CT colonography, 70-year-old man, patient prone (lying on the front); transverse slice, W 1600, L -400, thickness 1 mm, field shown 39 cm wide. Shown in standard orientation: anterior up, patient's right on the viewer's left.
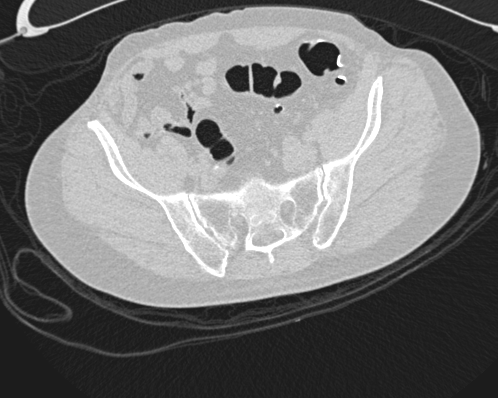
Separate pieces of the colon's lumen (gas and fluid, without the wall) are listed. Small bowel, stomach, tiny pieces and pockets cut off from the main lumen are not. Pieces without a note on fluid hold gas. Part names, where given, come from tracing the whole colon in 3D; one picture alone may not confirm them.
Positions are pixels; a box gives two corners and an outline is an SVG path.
The slice lies about 8 cm below the top of the iliac crests. 4 separate pieces of colon lumen.
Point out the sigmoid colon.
Near the midline, outline M203 120H209L215 123L218 128V132L221 135L218 140L227 141L232 148V151L228 155L216 159L211 152L212 147L204 145L199 140L196 129Z, 1.7 cm wide; near the midline, x1=226 y1=66 x2=248 y2=90, 1.6 cm wide; near the midline, outline M253 64H259L263 68L270 67L276 72L272 80V88L274 90L282 82V72L294 73L298 77L300 84L292 92L281 96H275L273 94L267 96L260 92H256L254 90Z, 1.5 cm wide; on the patient's left, outline M318 39L323 40L324 43L334 45L338 50L335 61L337 67L331 70L326 67L320 75L313 73L299 54V49L303 44H308L306 49L309 51L317 44L315 40Z, 2.0 cm wide, gas, with bright residue at its wall.